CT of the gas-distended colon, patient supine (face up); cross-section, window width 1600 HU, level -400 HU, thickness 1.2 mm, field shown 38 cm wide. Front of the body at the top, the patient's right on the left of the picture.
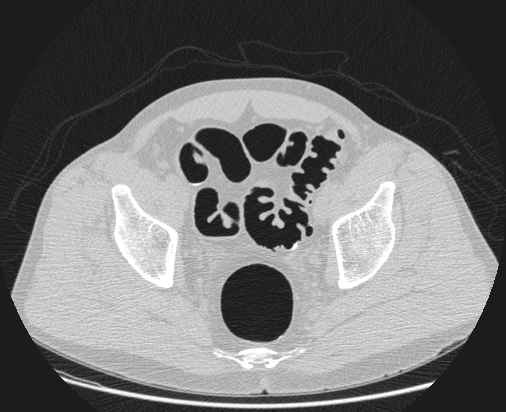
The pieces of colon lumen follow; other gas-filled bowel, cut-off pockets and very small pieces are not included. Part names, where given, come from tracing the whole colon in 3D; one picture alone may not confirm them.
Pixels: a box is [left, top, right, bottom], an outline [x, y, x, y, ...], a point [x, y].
Height: about 12 cm below the iliac crests. 3 separate pieces of colon lumen.
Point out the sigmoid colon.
Near the midline, outline [255, 188, 267, 188, 272, 191, 270, 196, 262, 194, 256, 198, 261, 204, 271, 202, 273, 205, 257, 216, 260, 221, 264, 221, 273, 214, 270, 224, 278, 229, 285, 226, 279, 211, 282, 210, 287, 215, 293, 211, 285, 205, 284, 199, 301, 205, 297, 206, 306, 214, 306, 225, 295, 223, 300, 232, 300, 238, 289, 248, 282, 243, 272, 248, 259, 244, 247, 230, 244, 204, 246, 196, 250, 195], 1.7 cm wide, gas only; on the patient's left, outline [317, 136, 333, 142, 339, 149, 334, 152, 334, 156, 328, 159, 328, 162, 333, 168, 326, 166, 320, 168, 325, 174, 325, 178, 319, 182, 319, 185, 315, 187, 310, 182, 304, 184, 305, 188, 310, 191, 305, 190, 303, 192, 306, 195, 303, 199, 295, 192, 293, 187, 296, 184, 292, 175, 293, 173, 303, 174, 305, 170, 301, 165, 304, 160, 309, 156, 311, 158, 318, 156, 312, 150, 314, 146, 312, 141], 1.3 cm wide, filled with gas.
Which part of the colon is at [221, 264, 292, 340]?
Rectum, 5.2 cm wide, no fluid.